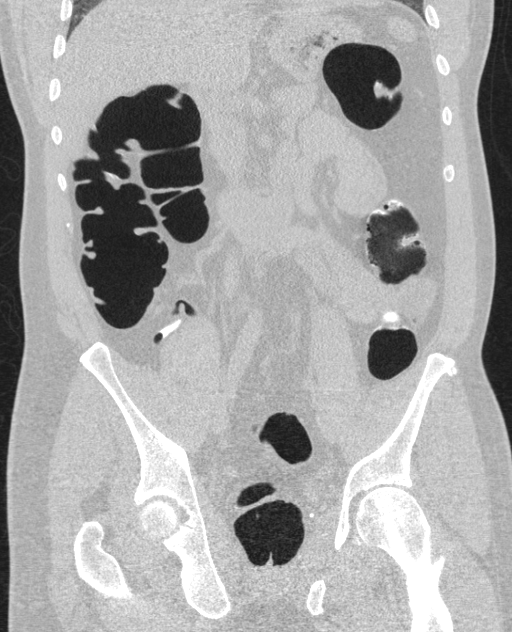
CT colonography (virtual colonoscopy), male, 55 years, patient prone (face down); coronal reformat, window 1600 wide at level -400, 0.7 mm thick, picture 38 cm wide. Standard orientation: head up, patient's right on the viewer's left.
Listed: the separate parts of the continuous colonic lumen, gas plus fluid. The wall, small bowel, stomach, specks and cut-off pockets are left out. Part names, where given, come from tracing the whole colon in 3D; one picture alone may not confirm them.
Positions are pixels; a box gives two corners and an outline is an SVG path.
10 separate pieces of colon lumen.
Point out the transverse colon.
Stretch from the transverse colon to the ascending colon, on the patient's right, outline M159 86L176 90L164 101L169 105L181 109L184 95L195 105L199 134L179 149L198 148L202 180L148 186L142 160L172 149H144L128 137L123 142L128 149L113 150L128 175L105 173L103 179L114 190L129 183L142 190L137 202L149 208L156 224L132 231L155 233L167 250L160 265L164 274L141 316L117 327L97 308L106 302L88 285L81 266L83 256L97 255L86 249L94 242H84L82 220L105 212L100 205L87 210L79 205L78 185L92 180L75 179L74 173L77 162L100 160L90 134L98 133L105 108Z, 4.8 cm wide, a trace of fluid; on the patient's right, x1=152 y1=191 x2=179 y2=204, 0.7 cm wide, filled with gas; on the patient's right, x1=160 y1=189 x2=207 y2=242, 3.0 cm wide, filled with gas.
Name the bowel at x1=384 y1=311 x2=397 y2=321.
Descending colon, 0.9 cm wide, filled with fluid, contrast-tagged, about 640 HU.
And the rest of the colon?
Rectum, near the midline, x1=235 y1=500 x2=303 y2=564, 3.6 cm wide, no fluid.
Rectum, near the midline, outline M262 484H268L273 489L271 491L272 492L248 504H240L238 501L242 496L241 495L243 491L249 487H253L255 485L259 486Z, 1.1 cm wide, gas only.
Upper rectum or lowest sigmoid colon, outline M282 413L286 416H294L308 438L310 451L304 460L290 463L277 452L266 438H260L268 419Z, 2.6 cm wide, filled with gas.
Descending colon running into the left colic (splenic) flexure, on the patient's left, x1=323 y1=43 x2=400 y2=128, 3.9 cm wide, filled with gas.
Descending colon, on the patient's left, x1=367 y1=201 x2=424 y2=282, 2.6 cm wide, almost all gas.
Junction of the sigmoid and descending colon, on the patient's left, x1=368 y1=329 x2=416 y2=379, 3.1 cm wide, filled with gas.